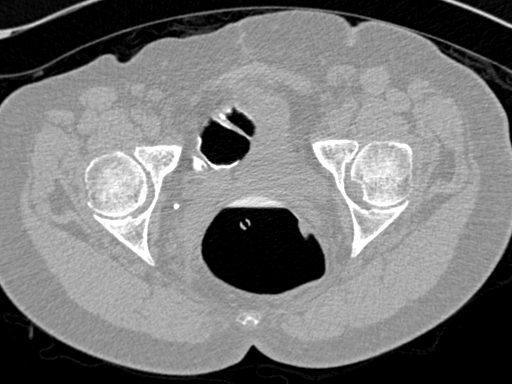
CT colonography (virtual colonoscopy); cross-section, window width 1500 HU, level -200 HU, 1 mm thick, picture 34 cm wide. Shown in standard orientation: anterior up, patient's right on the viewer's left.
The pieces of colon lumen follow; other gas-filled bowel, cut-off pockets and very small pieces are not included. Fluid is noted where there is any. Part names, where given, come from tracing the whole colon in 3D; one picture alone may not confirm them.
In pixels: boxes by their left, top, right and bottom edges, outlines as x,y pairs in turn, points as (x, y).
Position: prone (lying on the front), as the fluid layers on the front side.
The slice lies about 13 cm below the iliac crests. The open lumen of the colon shows in 3 places.
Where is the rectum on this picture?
Across the midline, (l=202, t=197, r=324, b=293), 6.1 cm wide, fluid fills about 5%, tagged (350 HU), up to 8 mm deep, fluid at (l=224, t=197, r=286, b=208).
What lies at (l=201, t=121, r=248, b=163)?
Cecum, 2.3 cm wide, gas, with bright residue at its wall.
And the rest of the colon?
Cecum, near the midline, (l=228, t=110, r=253, b=135), 0.8 cm wide, gas-filled; some tagged residue lies along the wall.